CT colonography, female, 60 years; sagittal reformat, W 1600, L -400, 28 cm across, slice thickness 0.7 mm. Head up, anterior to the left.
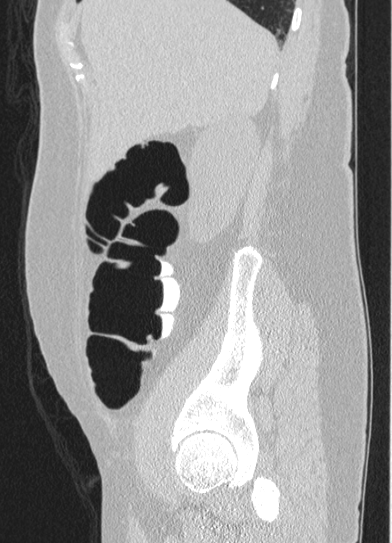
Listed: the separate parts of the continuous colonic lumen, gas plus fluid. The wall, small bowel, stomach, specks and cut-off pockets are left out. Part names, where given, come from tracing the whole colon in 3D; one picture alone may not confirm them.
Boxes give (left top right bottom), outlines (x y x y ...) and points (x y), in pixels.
Patient supine (face up): fluid settles along the posterior wall.
The plane lies 8 cm right of the midline. The open lumen of the colon shows in 4 places.
1. Transverse colon running into the right colic (hepatic) flexure: outline (150 141 168 142 175 147 184 167 186 199 174 205 163 202 161 198 170 187 158 182 153 196 146 197 139 205 123 201 127 214 123 218 112 215 119 222 113 238 98 234 86 216 95 184 114 171 132 147 143 149); 3.0 cm wide; filled with gas.
2. Transverse colon near the right colic (hepatic) flexure: (86 228 106 244); 0.4 cm wide; gas only.
3. Cecum: outline (93 335 118 340 136 353 149 353 139 363 137 392 120 407 108 407 96 392 97 385 87 355 88 339); 3.3 cm wide; filled with gas.
4. Ascending colon near the cecum: (89 209 179 344); 4.9 cm wide; 15% of it is fluid, contrast-tagged, about 680 HU, up to 17 mm deep, fluid at (156 262 179 337).